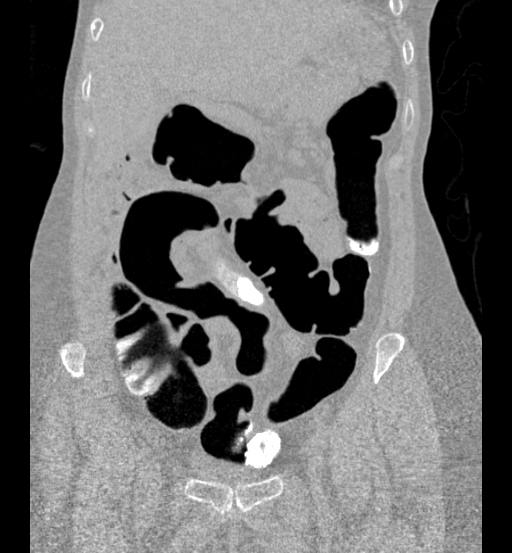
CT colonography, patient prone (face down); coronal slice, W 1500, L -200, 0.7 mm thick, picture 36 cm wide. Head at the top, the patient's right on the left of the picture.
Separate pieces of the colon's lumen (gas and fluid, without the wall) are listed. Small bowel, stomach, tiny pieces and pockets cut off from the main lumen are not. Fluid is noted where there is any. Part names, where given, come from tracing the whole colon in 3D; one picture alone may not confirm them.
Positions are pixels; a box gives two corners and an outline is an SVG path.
10 separate pieces of colon lumen.
1. Ascending colon near the cecum, on the patient's right: x1=114 y1=287 x2=138 y2=313; 1.4 cm wide.
2. Cecum near the ascending colon, on the patient's right: outline M142 304L155 314V323L172 325L169 313L186 319L177 325L178 330L168 333V340L179 350L205 397L202 417L188 428L170 429L158 420L146 404L148 391L143 395L132 393L120 370L116 323L135 313Z; 4.0 cm wide; both gas and fluid.
3. Sigmoid colon, on the patient's right: outline M159 192L186 193L208 201L213 207L217 216L214 225L186 228L169 242L168 258L181 279L173 287L195 289L211 283L246 311L263 315L268 323L261 337L263 361L258 371L246 374L238 369L242 337L227 314L200 318L191 308L143 293L126 277L120 258L126 217L136 200Z; 3.6 cm wide.
4. Transverse colon near the right colic (hepatic) flexure, on the patient's right: outline M179 105L194 107L209 121L252 143L251 156L241 168L239 180L218 179L207 186L191 178H176L170 167L175 159L171 155L165 157L163 164L156 161L153 150L159 126Z; 4.2 cm wide.
5. Cecum, on the patient's right: x1=181 y1=324 x2=209 y2=364; 1.7 cm wide.
6. Sigmoid colon, near the midline: outline M236 385L250 390L251 405L247 411L243 406L238 408L235 423L249 422L250 436L270 429L276 431L280 438L279 451L260 469L247 467L243 460L219 458L206 451L202 444L203 429L217 414L214 409L216 396Z; 2.9 cm wide; fluid fills about 40%, tagged bright, near 1400 HU, fluid at x1=231 y1=421 x2=280 y2=469.
7. Sigmoid colon, near the midline: outline M215 259H223L232 271L248 278L261 295L263 299L262 305L254 306L247 301H244L233 290L229 289L218 279L215 274V265L213 262Z; 1.4 cm wide; fluid-filled, almost no gas, tagged bright, near 1580 HU.
8. Transverse colon, on the patient's left: outline M278 190L284 198L266 214L280 226H294L300 233L317 263L307 273L308 278L326 272L328 294L335 296L341 289L334 275L336 259L351 254L366 262L368 275L360 319L344 335L316 332L315 322L309 331L291 326L269 294L272 287L262 280L273 274L275 267L271 265L258 275L250 268L252 262L244 261L237 252V221L251 220L263 201Z; 3.4 cm wide.
9. Sigmoid colon near the descending colon, on the patient's left: outline M322 338L339 339L353 350L355 357L351 372L340 387L320 398L309 409L285 420H273L268 414L270 407L286 392L299 363L309 357L322 360L316 352L317 342Z; 2.8 cm wide.
10. Transverse colon, on the patient's left: outline M382 83L388 86L396 103L389 128L369 135L371 140L380 142L372 176L378 246L375 253L362 254L349 244V222L339 207L335 152L327 126L349 100L370 88H380Z; 3.0 cm wide; 5% of it is fluid, contrast-tagged, about 670 HU, fluid at x1=347 y1=233 x2=378 y2=254.